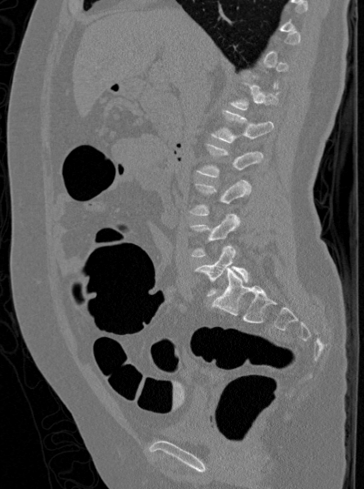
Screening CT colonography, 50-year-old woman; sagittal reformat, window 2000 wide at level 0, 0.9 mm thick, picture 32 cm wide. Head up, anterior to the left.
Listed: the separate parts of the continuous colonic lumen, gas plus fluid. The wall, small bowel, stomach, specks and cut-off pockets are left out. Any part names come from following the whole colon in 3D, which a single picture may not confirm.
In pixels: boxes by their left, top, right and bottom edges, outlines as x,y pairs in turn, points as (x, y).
The fluid lies against the posterior wall of the bowel, so the patient is supine.
The plane lies 2 cm right of the midline. The open lumen of the colon shows in 9 places.
1. Transverse colon: (l=63, t=146, r=114, b=200); 4.1 cm wide; gas only.
2. Sigmoid colon: (l=73, t=285, r=82, b=300); 0.6 cm wide; no fluid.
3. Cecum: (l=84, t=243, r=163, b=333); 5.3 cm wide; gas only.
4. Sigmoid colon: outline (103,337,116,341,124,352,126,358,121,366,130,364,141,374,132,399,128,399,113,388,108,380,111,374,105,374,96,361,94,344,95,341); 2.5 cm wide; gas-filled, no fluid.
5. Cecum near the ascending colon: (l=96, t=229, r=122, b=241); 1.1 cm wide; gas only.
6. Sigmoid colon: (l=138, t=378, r=185, b=412); 2.8 cm wide; about 25% fluid, contrast-tagged, about 260 HU, up to 13 mm deep, fluid at (l=171, t=382, r=185, b=409).
7. Sigmoid colon: (l=151, t=340, r=177, b=371); 1.9 cm wide; filled with gas.
8. Sigmoid colon near the rectum: (l=191, t=327, r=292, b=369); 3.2 cm wide; gas-filled, no fluid.
9. Rectum: (l=216, t=375, r=275, b=439); 3.6 cm wide; gas only.